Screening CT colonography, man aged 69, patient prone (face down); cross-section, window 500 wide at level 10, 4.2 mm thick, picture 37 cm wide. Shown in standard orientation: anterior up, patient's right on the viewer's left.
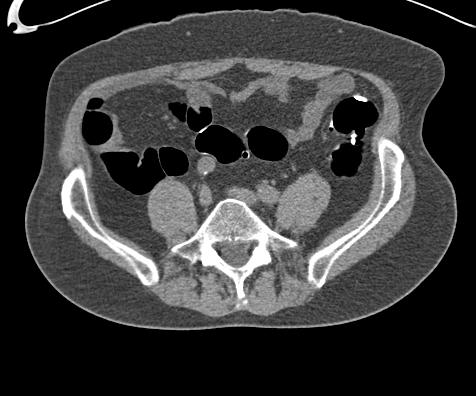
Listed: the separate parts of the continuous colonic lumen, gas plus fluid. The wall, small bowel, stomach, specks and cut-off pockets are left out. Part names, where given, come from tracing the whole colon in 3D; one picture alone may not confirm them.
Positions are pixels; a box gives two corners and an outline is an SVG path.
The slice lies about 3 cm below the iliac crests. Colon lumen: 4 pieces.
1. Colonic loop, near the midline: x1=196 y1=126 x2=238 y2=162; 2.1 cm wide; gas only.
2. Colonic loop, near the midline: x1=249 y1=127 x2=286 y2=158; 2.3 cm wide; gas-filled, no fluid.
3. Colonic loop, on the patient's left: x1=333 y1=147 x2=357 y2=173; 1.6 cm wide; gas only.
4. Colonic loop, on the patient's left: x1=334 y1=96 x2=376 y2=133; 2.3 cm wide; fluid fills about 5%, contrast-tagged, about 1260 HU, up to 5 mm deep, fluid at x1=355 y1=96 x2=364 y2=102.